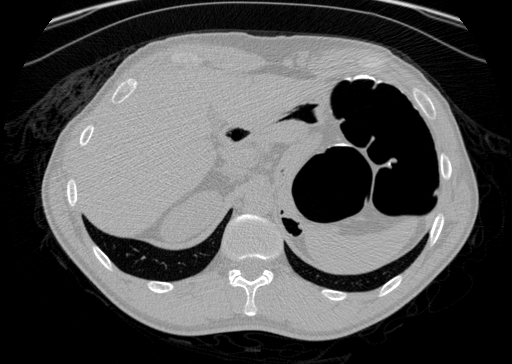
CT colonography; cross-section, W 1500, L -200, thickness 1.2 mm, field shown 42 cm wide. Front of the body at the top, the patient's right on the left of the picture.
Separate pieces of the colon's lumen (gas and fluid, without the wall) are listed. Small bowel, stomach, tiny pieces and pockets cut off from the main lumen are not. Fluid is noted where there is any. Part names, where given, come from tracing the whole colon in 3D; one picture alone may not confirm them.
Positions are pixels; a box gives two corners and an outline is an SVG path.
The fluid lies against the anterior wall of the bowel, so the patient is prone (lying on the front).
Height: about 16 cm above the top of the iliac crests. 2 separate pieces of colon lumen.
Descending colon, on the patient's left, at x1=292 y1=147 x2=371 y2=222: 5.5 cm wide, gas-filled; some tagged residue lies along the wall. Transverse colon near the splenic flexure, on the patient's left, at outline M357 75L371 76L397 89L424 122L433 143L438 173V185L432 192L436 201L427 212L393 215L375 206L376 175L382 168L391 169L398 160L392 156L382 163L374 162L367 150L375 136L372 134L364 146L352 143L340 126L346 119L337 118L331 104L335 87L344 78Z: 4.5 cm wide, a little fluid, tagged bright, near 500 HU, fluid at x1=344 y1=75 x2=381 y2=85.